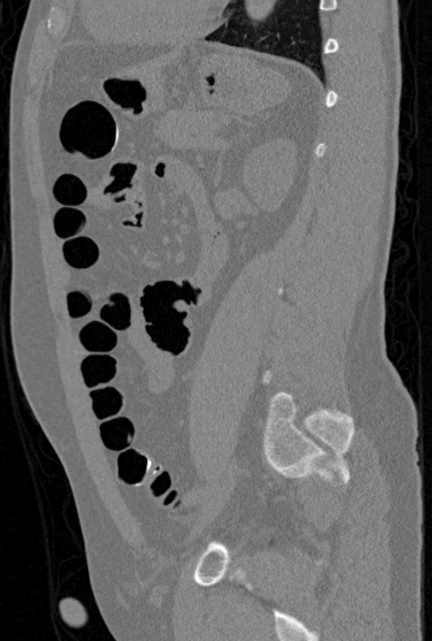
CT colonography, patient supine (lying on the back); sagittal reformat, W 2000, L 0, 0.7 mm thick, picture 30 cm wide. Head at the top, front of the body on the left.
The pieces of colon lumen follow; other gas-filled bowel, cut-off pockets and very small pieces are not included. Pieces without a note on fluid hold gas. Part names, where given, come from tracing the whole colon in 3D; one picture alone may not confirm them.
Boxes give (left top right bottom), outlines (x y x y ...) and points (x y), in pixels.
The plane lies 4 cm left of the midline. Colon lumen: 3 pieces.
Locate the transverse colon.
(60 101 119 158), 3.5 cm wide, a little fluid, tagged bright, near 540 HU, up to 3 mm deep, fluid at (115 129 119 139).
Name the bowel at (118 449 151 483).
Sigmoid colon, 1.9 cm wide, fluid fills about 10%, contrast-tagged, about 700 HU, up to 5 mm deep, fluid at (145 459 151 473).
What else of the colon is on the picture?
Sigmoid colon, (151 472 170 495), 1.1 cm wide.